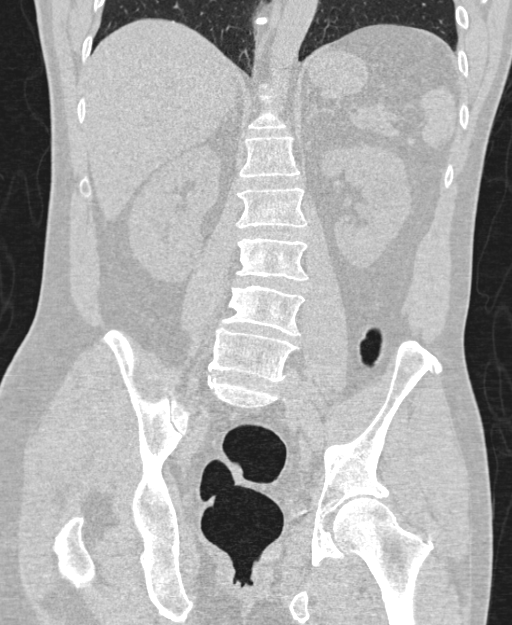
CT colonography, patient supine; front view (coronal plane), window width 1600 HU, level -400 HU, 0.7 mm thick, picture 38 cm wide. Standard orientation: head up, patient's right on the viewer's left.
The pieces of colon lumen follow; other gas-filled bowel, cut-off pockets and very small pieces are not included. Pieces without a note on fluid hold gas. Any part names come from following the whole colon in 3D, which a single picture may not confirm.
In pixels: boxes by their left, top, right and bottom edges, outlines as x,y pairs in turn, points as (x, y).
The open lumen of the colon shows in 3 places.
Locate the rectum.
Near the midline, outline (214,460,229,471,234,486,259,492,275,503,282,515,279,535,252,561,251,584,245,581,241,585,239,579,234,582,236,569,232,558,210,541,201,527,205,511,213,507,216,498,215,494,206,500,201,496,203,473), 4.9 cm wide.
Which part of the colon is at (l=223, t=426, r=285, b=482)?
Rectosigmoid region, 3.5 cm wide.
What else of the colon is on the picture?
Sigmoid-descending junction, on the patient's left, (l=361, t=330, r=380, b=364), 1.3 cm wide.